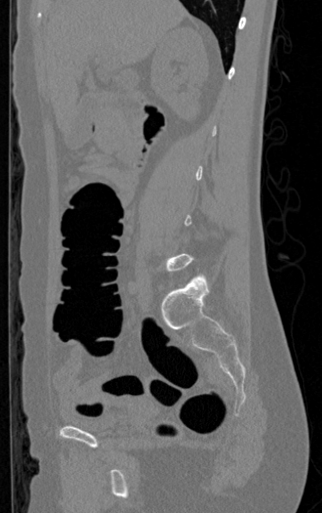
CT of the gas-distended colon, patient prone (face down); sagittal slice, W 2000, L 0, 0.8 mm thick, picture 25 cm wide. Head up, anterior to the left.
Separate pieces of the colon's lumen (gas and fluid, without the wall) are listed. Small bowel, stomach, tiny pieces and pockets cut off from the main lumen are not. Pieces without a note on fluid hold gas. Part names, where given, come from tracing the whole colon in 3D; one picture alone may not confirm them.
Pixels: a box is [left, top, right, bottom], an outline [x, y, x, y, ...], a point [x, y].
The plane lies 3 cm right of the midline. The open lumen of the colon shows in 4 places.
Transverse colon at [53, 183, 122, 355]: 4.1 cm wide. Sigmoid colon near the rectum at outline [147, 318, 150, 318, 168, 338, 165, 343, 167, 347, 177, 348, 192, 362, 197, 375, 189, 387, 182, 387, 170, 381, 151, 363, 142, 341, 143, 322]: 2.4 cm wide. Rectum at [159, 426, 173, 434]: 0.6 cm wide. Rectum near the sigmoid colon at [180, 393, 225, 432]: 2.9 cm wide.